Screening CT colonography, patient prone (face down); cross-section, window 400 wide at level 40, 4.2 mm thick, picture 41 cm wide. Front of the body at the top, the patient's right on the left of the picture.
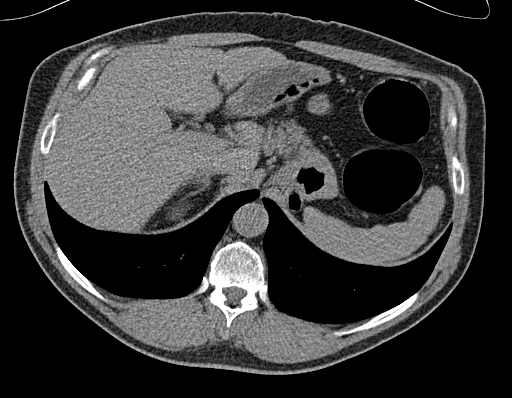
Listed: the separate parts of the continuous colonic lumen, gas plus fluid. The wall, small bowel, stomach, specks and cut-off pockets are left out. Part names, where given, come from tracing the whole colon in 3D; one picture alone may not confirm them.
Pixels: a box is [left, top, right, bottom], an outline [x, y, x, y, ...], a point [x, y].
The slice lies about 17 cm above the iliac crests. Colon lumen: 2 pieces.
1. Descending colon near the splenic flexure, on the patient's left: [345, 152, 420, 211]; 4.6 cm wide; no fluid.
2. Transverse colon near the splenic flexure, on the patient's left: [365, 80, 427, 141]; 4.7 cm wide; almost all gas.